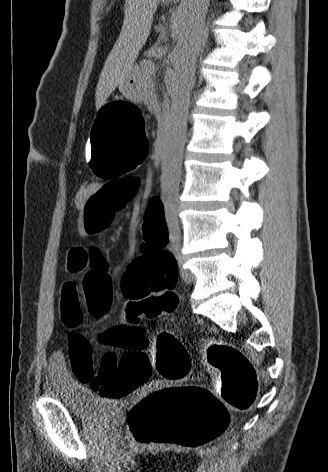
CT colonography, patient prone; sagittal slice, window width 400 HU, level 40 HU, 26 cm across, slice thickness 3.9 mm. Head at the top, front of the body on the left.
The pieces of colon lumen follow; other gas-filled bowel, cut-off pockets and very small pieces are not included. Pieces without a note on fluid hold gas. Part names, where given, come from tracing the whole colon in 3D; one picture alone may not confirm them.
In pixels: boxes by their left, top, right and bottom edges, outlines as x,y pairs in turn, points as (x, y).
The plane lies 1 cm left of the midline. The open lumen of the colon shows in 4 places.
| Part | Place | Width | Content |
| --- | --- | --- | --- |
| transverse colon | (l=86, t=101, r=147, b=177) | 4.3 cm | 5% of it is fluid, tagged (780 HU), up to 5 mm deep, fluid at (l=86, t=140, r=91, b=161) |
| rectum | (l=130, t=388, r=228, b=445) | 4.4 cm | gas |
| sigmoid colon | (l=152, t=334, r=188, b=377) | 2.5 cm | almost all gas |
| upper rectum or lowest sigmoid colon | outline (214,346,224,346,235,350,249,363,254,372,255,393,253,399,244,408,230,402,222,394,223,370,209,360,209,350) | 2.6 cm | gas, with bright residue at its wall |